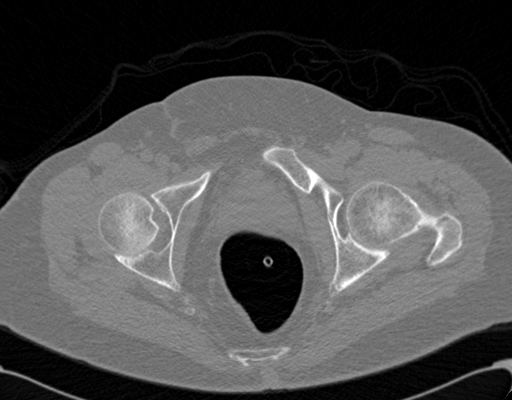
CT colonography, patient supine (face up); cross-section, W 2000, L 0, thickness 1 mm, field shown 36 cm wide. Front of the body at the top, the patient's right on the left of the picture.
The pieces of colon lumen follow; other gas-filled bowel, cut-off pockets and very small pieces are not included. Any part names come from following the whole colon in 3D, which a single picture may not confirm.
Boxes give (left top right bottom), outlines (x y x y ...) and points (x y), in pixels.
The slice lies about 15 cm below the iliac crests. One piece of colon lumen.
1. Rectum, near the midline: (221 234 302 331); 5.2 cm wide; filled with gas.
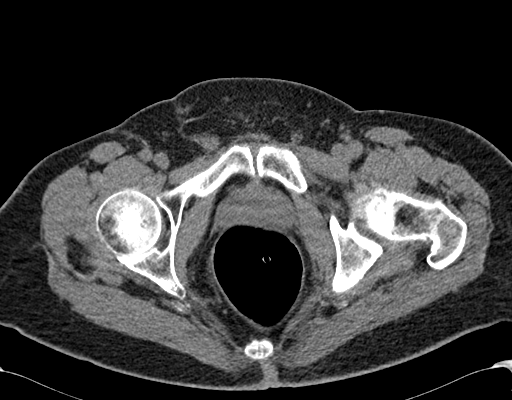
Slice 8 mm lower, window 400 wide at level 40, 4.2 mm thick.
The open lumen of the colon shows in one place.
1. Rectum, near the midline: (215 229 300 321); 5.5 cm wide; no fluid.
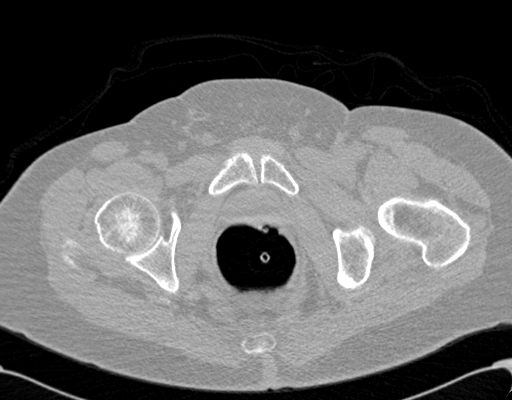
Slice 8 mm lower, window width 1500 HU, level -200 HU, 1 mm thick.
Colon lumen: one piece.
1. Rectum, near the midline: (217 226 294 289); 4.2 cm wide; filled with gas.